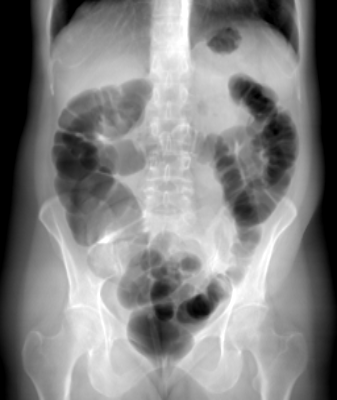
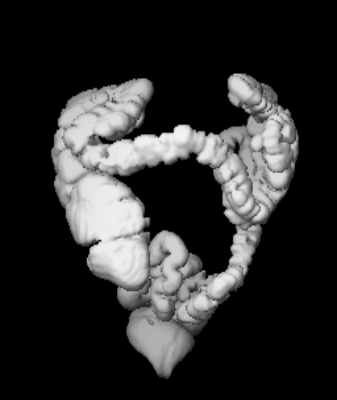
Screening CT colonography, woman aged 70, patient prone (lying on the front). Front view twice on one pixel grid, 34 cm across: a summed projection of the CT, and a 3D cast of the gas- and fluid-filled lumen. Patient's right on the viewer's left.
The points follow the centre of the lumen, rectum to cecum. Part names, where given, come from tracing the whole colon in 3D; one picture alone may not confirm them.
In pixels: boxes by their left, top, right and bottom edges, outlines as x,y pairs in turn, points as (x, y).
Rectum: (161, 369), (170, 343), (169, 324), (187, 314).
Rectosigmoid region: (187, 314), (166, 286), (135, 295).
Sigmoid colon: (135, 295), (136, 274), (169, 262), (192, 267), (159, 271), (163, 243), (174, 264), (160, 288), (165, 313), (164, 291), (198, 283), (207, 306), (188, 313), (199, 308), (219, 294), (236, 277), (240, 245), (250, 233), (237, 204), (230, 172), (224, 157).
Sigmoid-descending junction: (224, 157), (243, 137), (252, 170), (261, 181).
Descending colon: (261, 181), (272, 153), (264, 118), (266, 110).
Splenic flexure: (266, 110), (253, 95), (242, 89).
Transverse colon: (242, 89), (245, 94), (260, 108), (278, 124), (286, 160), (285, 134), (270, 138), (282, 170), (271, 193), (249, 216), (239, 198), (224, 164), (194, 144), (157, 153), (119, 160), (90, 152), (101, 126), (128, 108), (133, 101).
Hepatic flexure: (133, 101), (106, 102), (80, 117).
Ascending colon: (80, 117), (72, 151), (83, 183), (97, 205).
Cecum-ascending junction: (97, 205), (117, 222).
Cecum: (117, 222), (117, 260), (115, 266).
Centerline length 218 cm. It holds 1,350 mL of gas and 160 mL of fluid. The largest share of the fluid, 100 mL, is in the cecum. Widest in the ascending colon, 4.3 cm. The splenic flexure is 9 cm and the hepatic flexure 8 cm above the iliac crests. The transverse colon reaches down to 3 cm below the iliac crests. The sigmoid colon loops up to 3 cm above the iliac crests.